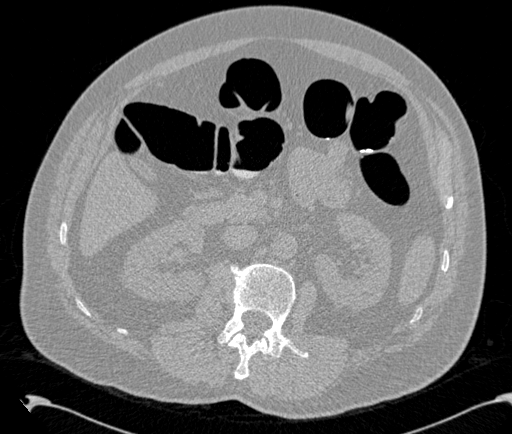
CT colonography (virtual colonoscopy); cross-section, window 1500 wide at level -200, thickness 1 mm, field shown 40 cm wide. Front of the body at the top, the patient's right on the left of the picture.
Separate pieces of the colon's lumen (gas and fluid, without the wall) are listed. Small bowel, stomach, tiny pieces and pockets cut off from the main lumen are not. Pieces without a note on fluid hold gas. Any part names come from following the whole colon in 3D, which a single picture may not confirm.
In pixels: boxes by their left, top, right and bottom edges, outlines as x,y pairs in turn, points as (x, y).
Position: supine, as the fluid layers on the back side.
Height: about 8 cm above the top of the iliac crests. 8 separate pieces of colon lumen.
| Part | Side | Place | Width | Content |
| --- | --- | --- | --- | --- |
| transverse colon running into the right colic (hepatic) flexure | on the patient's right | outline (122,119,139,140,138,147,130,152,122,151,115,139,116,129) | 1.6 cm | gas |
| transverse colon near the right colic (hepatic) flexure | on the patient's right | outline (133,103,164,106,185,113,195,118,198,127,203,122,213,124,211,168,206,173,194,173,153,154,124,113,124,108) | 4.0 cm | gas |
| transverse colon | on the patient's right | (l=215, t=127, r=229, b=174) | 0.9 cm | fluid fills about 10%, tagged bright, near 230 HU, up to 5 mm deep, fluid at (l=215, t=169, r=225, b=174) |
| transverse colon | near the midline | (l=219, t=59, r=280, b=110) | 3.2 cm | gas |
| transverse colon | near the midline | (l=230, t=118, r=283, b=177) | 2.9 cm | about 10% fluid, tagged bright, near 280 HU, up to 9 mm deep, fluid at (l=230, t=167, r=259, b=177) |
| transverse colon | on the patient's left | (l=304, t=80, r=352, b=137) | 3.3 cm | gas |
| descending colon | on the patient's left | (l=350, t=91, r=405, b=149) | 3.2 cm | gas |
| descending colon | on the patient's left | (l=361, t=153, r=408, b=204) | 2.8 cm | gas |